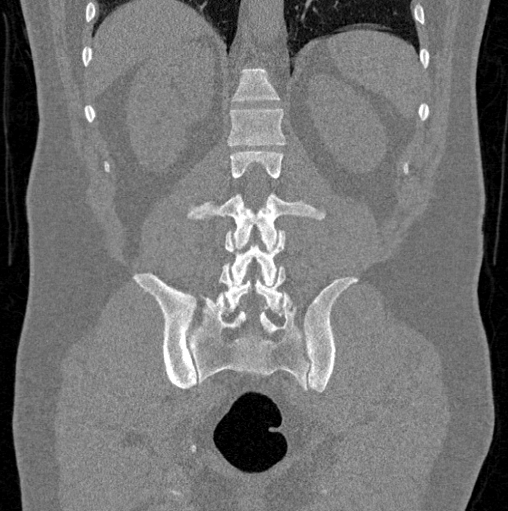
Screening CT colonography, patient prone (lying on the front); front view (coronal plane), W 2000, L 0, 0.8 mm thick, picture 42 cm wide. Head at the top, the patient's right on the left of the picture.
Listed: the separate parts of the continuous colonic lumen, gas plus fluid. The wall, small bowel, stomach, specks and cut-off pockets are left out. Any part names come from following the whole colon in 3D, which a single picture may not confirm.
In pixels: boxes by their left, top, right and bottom edges, outlines as x,y pairs in turn, points as (x, y).
Colon lumen: one piece.
Rectum, near the midline, at (l=214, t=392, r=286, b=471): 4.4 cm wide, filled with gas.